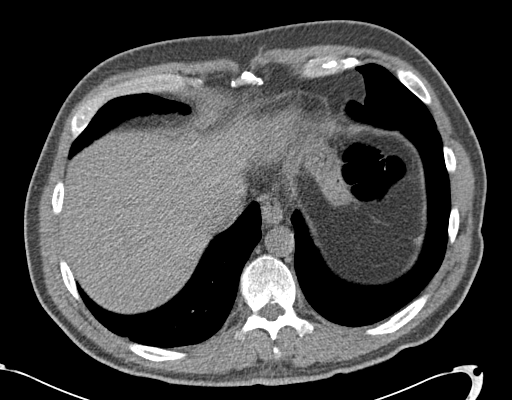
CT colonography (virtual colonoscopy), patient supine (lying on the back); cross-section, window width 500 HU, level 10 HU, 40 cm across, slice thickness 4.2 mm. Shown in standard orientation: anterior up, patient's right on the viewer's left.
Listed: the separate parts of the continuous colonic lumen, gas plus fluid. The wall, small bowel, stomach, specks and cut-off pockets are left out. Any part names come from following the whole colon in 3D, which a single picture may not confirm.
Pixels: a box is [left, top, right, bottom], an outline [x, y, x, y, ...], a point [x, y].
The slice lies about 22 cm above the top of the iliac crests. The open lumen of the colon shows in one place.
1. Colon, on the patient's left: outline [358, 147, 369, 152, 377, 152, 380, 156, 377, 158, 377, 162, 383, 160, 381, 168, 383, 172, 387, 170, 388, 158, 396, 159, 402, 168, 398, 177, 386, 183, 378, 194, 369, 198, 363, 198, 354, 192, 353, 187, 358, 185, 360, 180, 349, 182, 344, 174, 345, 166, 353, 161, 352, 159, 346, 160, 349, 151]; 2.1 cm wide; gas only.
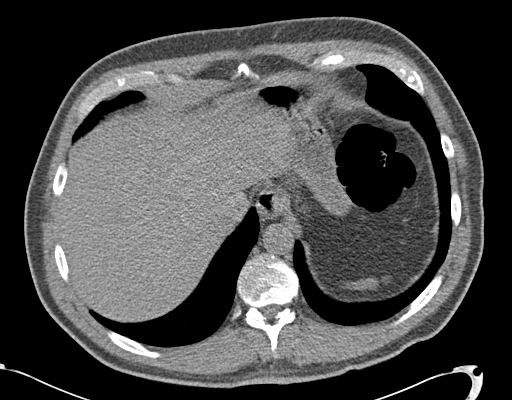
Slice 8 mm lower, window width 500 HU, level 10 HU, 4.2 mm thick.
One piece of colon lumen.
1. Colon, on the patient's left: [337, 126, 414, 209]; 3.3 cm wide; gas only.
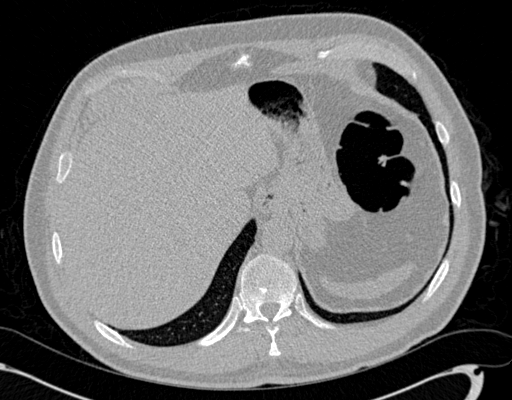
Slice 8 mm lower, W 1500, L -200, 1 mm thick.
One piece of colon lumen.
1. Colon, on the patient's left: [337, 111, 413, 211]; 3.4 cm wide; filled with gas.